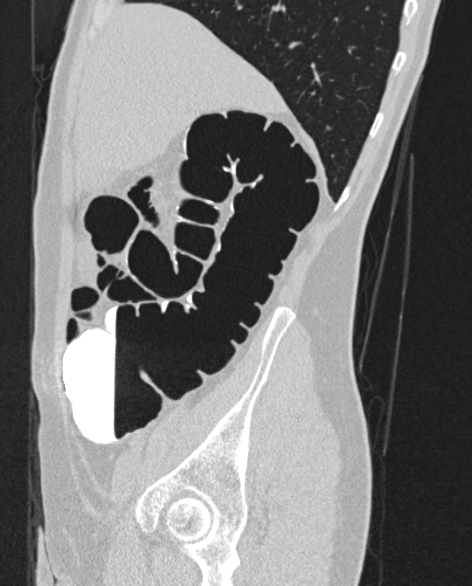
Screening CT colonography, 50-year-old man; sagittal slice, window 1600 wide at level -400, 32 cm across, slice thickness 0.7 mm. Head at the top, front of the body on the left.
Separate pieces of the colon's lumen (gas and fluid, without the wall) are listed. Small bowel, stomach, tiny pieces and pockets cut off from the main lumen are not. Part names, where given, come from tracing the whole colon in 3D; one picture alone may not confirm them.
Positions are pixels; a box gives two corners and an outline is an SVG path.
The fluid lies against the front wall of the bowel, so the patient is prone (lying on the front).
The plane lies 9 cm right of the midline. The open lumen of the colon shows in 5 places.
1. Stretch from the right colic (hepatic) flexure to the cecum: outline M230 111L264 117V132L273 122L287 129L293 138L289 146L298 144L314 165V176L304 181L317 187L315 211L299 231L287 228L295 235L293 245L279 261V272L267 274L272 287L266 300L253 302L256 321L250 327L238 323L246 336L239 343L229 340L234 351L224 365L211 373L196 369L201 383L176 399L139 366L138 376L160 397L155 417L118 438L89 439L75 420L63 370L68 346L84 332H107L105 318L115 306L131 305L136 317L140 306L150 303L161 313L171 302L186 313L197 310L194 303L187 307L186 299L206 290L204 276L221 250L236 195L264 178L259 173L242 183L236 171L240 158L227 152L229 166L221 169L232 183L222 200L183 186L181 167L189 158L184 142L191 126L214 113L226 119Z; 5.0 cm wide; 15% of it is fluid, tagged (1740 HU), up to 38 mm deep, fluid at x1=186 y1=295 x2=193 y2=304 and x1=63 y1=308 x2=118 y2=439.
2. Transverse colon: x1=85 y1=197 x2=137 y2=253; 3.2 cm wide; gas only.
3. Transverse colon: outline M141 230L151 233L162 243L176 275L179 273L176 257L178 253L201 264L193 286L178 296L164 297L147 287L132 273L129 253Z; 2.7 cm wide; gas only.
4. Transverse colon near the right colic (hepatic) flexure: x1=175 y1=222 x2=214 y2=259; 1.9 cm wide; gas-filled, no fluid.
5. Transverse colon near the right colic (hepatic) flexure: x1=179 y1=200 x2=218 y2=224; 1.4 cm wide; filled with gas.